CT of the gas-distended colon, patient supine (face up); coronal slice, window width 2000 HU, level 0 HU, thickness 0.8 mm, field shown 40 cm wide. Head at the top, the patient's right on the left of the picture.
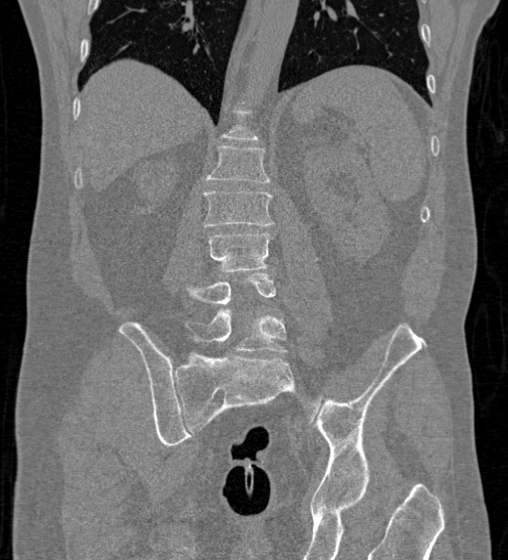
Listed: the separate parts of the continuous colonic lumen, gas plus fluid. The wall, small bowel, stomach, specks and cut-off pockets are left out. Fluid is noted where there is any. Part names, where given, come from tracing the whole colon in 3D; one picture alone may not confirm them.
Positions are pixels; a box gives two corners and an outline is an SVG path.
2 separate pieces of colon lumen.
Rectum, near the midline, at x1=223 y1=465 x2=269 y2=514: 1.6 cm wide, gas, with bright residue at its wall. Rectum, near the midline, at outline M258 427L263 428L267 433L266 445L255 451L254 460L246 456L242 459H233V445L238 446L242 444L250 430Z: 1.6 cm wide.